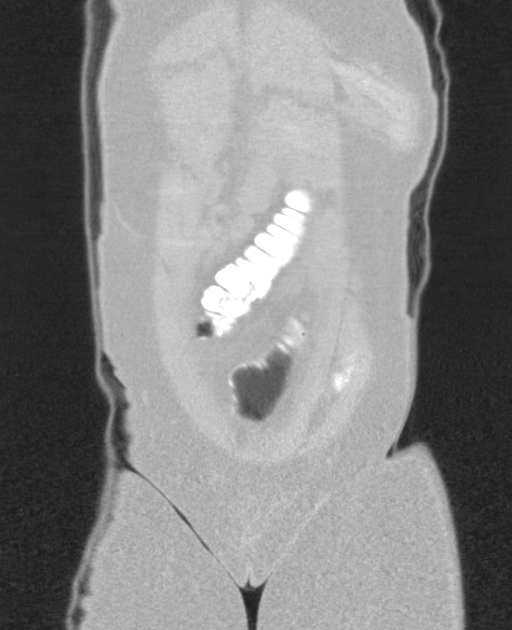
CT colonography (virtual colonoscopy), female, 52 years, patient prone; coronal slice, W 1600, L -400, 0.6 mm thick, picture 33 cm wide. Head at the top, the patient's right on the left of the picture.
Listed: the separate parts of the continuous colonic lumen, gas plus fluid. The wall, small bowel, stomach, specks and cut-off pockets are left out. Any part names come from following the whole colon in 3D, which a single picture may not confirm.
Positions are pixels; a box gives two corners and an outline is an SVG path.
Colon lumen: 2 pieces.
1. Transverse colon, near the midline: outline M290 192H302L311 199L310 211L305 212L302 243L271 280L264 297L251 300L249 312L237 316L228 331L216 334L215 327L201 316L207 312L201 302L205 291L218 284L216 273L240 258L255 244V238L265 231L267 224L273 222L274 215L289 207L285 197Z; 2.9 cm wide; filled with fluid, tagged bright, near 590 HU.
2. Transverse colon, near the midline: x1=231 y1=366 x2=275 y2=406; 2.3 cm wide; almost all gas.